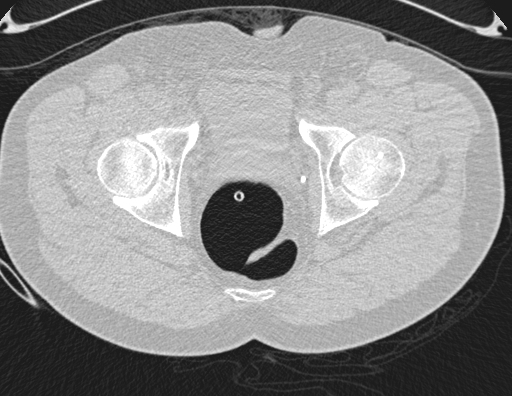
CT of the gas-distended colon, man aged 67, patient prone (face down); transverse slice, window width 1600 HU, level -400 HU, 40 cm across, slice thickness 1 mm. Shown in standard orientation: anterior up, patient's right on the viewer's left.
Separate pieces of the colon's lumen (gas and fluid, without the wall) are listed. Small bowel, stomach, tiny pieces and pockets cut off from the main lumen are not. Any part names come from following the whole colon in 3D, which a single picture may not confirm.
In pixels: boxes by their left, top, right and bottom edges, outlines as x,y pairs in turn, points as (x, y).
The slice lies about 14 cm below the iliac crests. Colon lumen: one piece.
1. Rectum, near the midline: (l=201, t=182, r=296, b=279); 5.4 cm wide; gas-filled, no fluid.